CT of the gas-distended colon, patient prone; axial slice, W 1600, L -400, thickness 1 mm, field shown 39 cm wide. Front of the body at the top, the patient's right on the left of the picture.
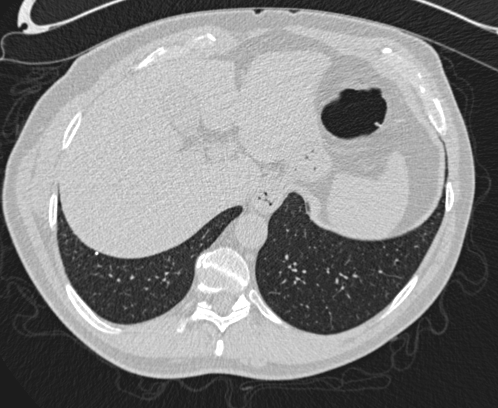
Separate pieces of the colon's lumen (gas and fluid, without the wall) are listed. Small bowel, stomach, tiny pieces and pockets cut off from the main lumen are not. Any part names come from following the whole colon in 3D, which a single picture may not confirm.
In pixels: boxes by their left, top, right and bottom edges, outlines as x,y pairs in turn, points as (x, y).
Height: about 20 cm above the top of the iliac crests. The open lumen of the colon shows in one place.
1. Splenic flexure, on the patient's left: (l=321, t=89, r=385, b=137); 3.3 cm wide; gas-filled, no fluid.